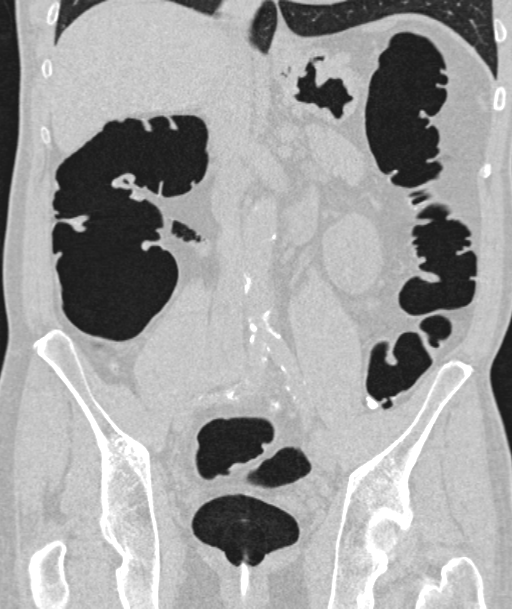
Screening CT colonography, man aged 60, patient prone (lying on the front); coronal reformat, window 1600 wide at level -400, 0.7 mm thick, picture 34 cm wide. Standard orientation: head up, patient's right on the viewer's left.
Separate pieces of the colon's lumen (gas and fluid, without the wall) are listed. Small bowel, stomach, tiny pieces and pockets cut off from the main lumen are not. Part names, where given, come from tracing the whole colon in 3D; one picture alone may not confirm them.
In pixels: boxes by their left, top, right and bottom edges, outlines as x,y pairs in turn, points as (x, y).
The open lumen of the colon shows in 7 places.
Stretch from the right colic (hepatic) flexure to the cecum-ascending junction, on the patient's right, at (l=53, t=115, r=207, b=339): 6.4 cm wide, filled with gas. Rectum, near the midline, at (l=193, t=495, r=298, b=565): 3.5 cm wide, filled with gas. Upper rectum or lowest sigmoid colon, near the midline, at (l=197, t=418, r=272, b=477): 2.9 cm wide, no fluid. Descending colon running into the left colic (splenic) flexure, on the patient's left, at (l=366, t=33, r=446, b=186): 3.9 cm wide, filled with gas. Sigmoid-descending junction, on the patient's left, at outline (405,333,416,334,430,363,408,388,389,395,391,404,384,408,383,404,388,398,377,400,367,388,372,351,383,343,384,362,389,366,396,366,398,360,394,348,399,337): 2.1 cm wide, gas-filled; some tagged residue lies along the wall. Descending colon, on the patient's left, at outline (428,207,440,207,446,211,446,220,460,223,469,232,464,237,469,245,462,245,454,253,462,255,470,251,475,257,475,274,468,276,469,281,474,281,473,294,463,306,410,313,400,303,400,293,407,282,413,278,427,284,441,281,435,272,420,268,427,258,419,256,418,245,413,242,418,237,413,234,415,226,433,221,419,218): 2.6 cm wide, gas only. Sigmoid-descending junction, on the patient's left, at outline (433,316,443,317,447,320,450,327,450,332,445,338,438,338,436,340,436,347,431,344,429,334,421,327,421,323,423,320,427,317): 1.5 cm wide, filled with gas.